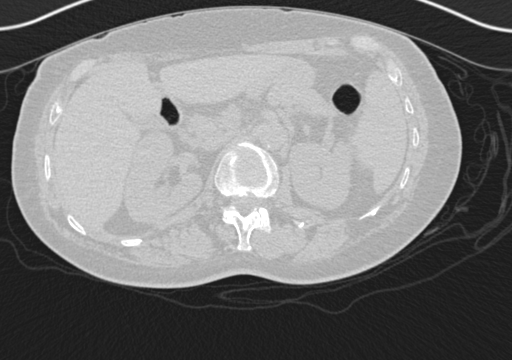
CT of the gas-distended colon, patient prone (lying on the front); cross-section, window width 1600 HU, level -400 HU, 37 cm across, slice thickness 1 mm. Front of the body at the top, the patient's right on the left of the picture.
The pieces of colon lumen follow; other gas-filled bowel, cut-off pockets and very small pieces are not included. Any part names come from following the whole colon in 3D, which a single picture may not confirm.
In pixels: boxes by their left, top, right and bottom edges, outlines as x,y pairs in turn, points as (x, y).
The slice lies about 11 cm above the iliac crests. One piece of colon lumen.
1. Left colic (splenic) flexure, on the patient's left: (l=333, t=86, r=359, b=113); 1.7 cm wide; gas only.